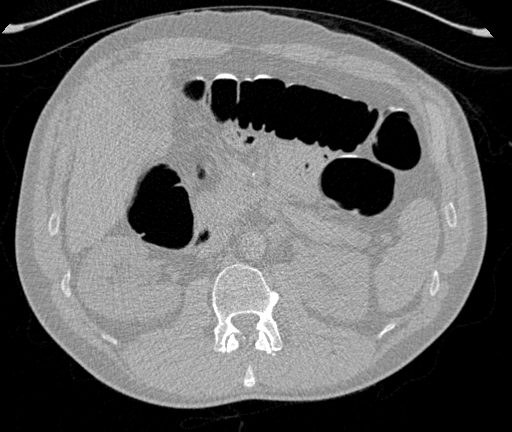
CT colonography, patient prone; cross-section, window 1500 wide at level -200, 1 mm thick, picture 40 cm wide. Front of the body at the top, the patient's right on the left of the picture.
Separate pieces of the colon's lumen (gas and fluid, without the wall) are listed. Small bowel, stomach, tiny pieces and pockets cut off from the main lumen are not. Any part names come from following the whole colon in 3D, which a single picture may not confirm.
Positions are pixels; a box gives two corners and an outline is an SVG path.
Level: about 9 cm above the top of the iliac crests. 5 separate pieces of colon lumen.
Hepatic flexure, on the patient's right, at x1=128 y1=164 x2=192 y2=248: 4.2 cm wide, gas only. Transverse colon, on the patient's right, at x1=185 y1=77 x2=203 y2=98: 1.1 cm wide, gas only. Transverse colon, on the patient's left, at outline M219 74L236 78V104L245 78L266 75L270 80L281 81L286 89L305 86L364 103L369 113L376 110V119L351 151L333 150L317 140L306 143L297 136L280 137L274 129L266 131L264 122L259 129L251 121L241 127L237 116L221 120L213 112L212 85Z: 4.0 cm wide, under 5% fluid, tagged (680 HU), up to 6 mm deep, fluid at x1=215 y1=74 x2=236 y2=81 and x1=244 y1=75 x2=268 y2=81. Descending colon, on the patient's left, at x1=321 y1=158 x2=393 y2=215: 3.9 cm wide, gas, with bright residue at its wall. Transverse colon, on the patient's left, at x1=373 y1=112 x2=419 y2=169: 3.2 cm wide, filled with gas.